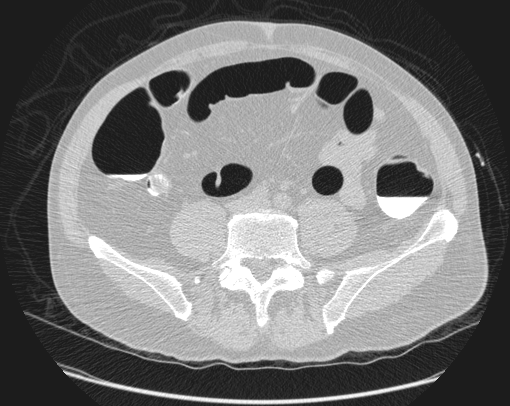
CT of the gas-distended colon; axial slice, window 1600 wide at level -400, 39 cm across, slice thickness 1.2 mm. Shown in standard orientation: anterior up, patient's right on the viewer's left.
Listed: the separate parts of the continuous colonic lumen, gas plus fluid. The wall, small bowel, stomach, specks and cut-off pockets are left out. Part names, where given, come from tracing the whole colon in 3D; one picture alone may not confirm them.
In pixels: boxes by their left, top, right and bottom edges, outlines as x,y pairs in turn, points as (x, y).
Position: supine (lying on the back), as the fluid layers on the back side.
Level: about 3 cm below the top of the iliac crests. The open lumen of the colon shows in 2 places.
1. Cecum, on the patient's right: (l=92, t=88, r=163, b=179); 5.0 cm wide; under 5% fluid, contrast-tagged, about 920 HU, up to 5 mm deep, fluid at (l=116, t=173, r=146, b=179).
2. Junction of the sigmoid and descending colon, on the patient's left: (l=377, t=162, r=432, b=218); 3.7 cm wide; 35% of it is fluid, tagged (1090 HU), up to 19 mm deep, fluid at (l=377, t=195, r=426, b=218).